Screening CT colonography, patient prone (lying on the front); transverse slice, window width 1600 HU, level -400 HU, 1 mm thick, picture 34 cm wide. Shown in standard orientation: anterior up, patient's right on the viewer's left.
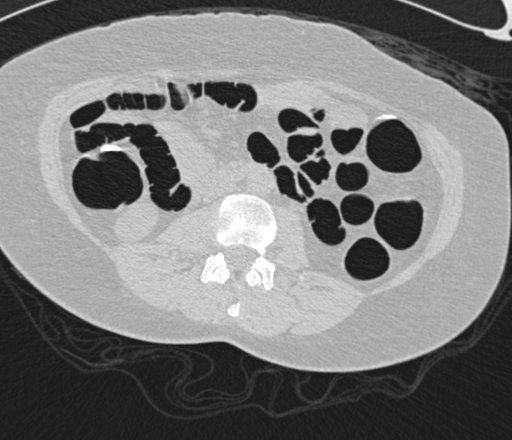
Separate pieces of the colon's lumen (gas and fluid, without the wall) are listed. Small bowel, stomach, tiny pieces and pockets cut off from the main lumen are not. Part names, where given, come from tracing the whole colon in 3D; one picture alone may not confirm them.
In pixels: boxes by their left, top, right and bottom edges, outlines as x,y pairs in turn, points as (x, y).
The slice lies about 7 cm above the top of the iliac crests. The open lumen of the colon shows in 4 places.
1. Ascending colon near the right colic (hepatic) flexure, on the patient's right: (l=73, t=145, r=142, b=208); 3.1 cm wide; under 5% fluid, tagged (1380 HU), up to 5 mm deep, fluid at (l=102, t=145, r=120, b=152).
2. Descending colon, on the patient's left: (l=345, t=238, r=388, b=279); 2.6 cm wide; gas only.
3. Transverse colon, on the patient's left: (l=367, t=120, r=420, b=171); 3.2 cm wide; gas, with bright residue at its wall.
4. Transverse colon, on the patient's left: (l=375, t=201, r=422, b=248); 2.8 cm wide; gas-filled, no fluid.